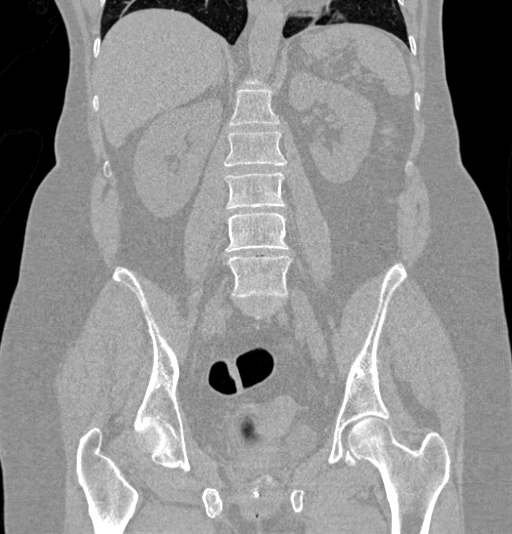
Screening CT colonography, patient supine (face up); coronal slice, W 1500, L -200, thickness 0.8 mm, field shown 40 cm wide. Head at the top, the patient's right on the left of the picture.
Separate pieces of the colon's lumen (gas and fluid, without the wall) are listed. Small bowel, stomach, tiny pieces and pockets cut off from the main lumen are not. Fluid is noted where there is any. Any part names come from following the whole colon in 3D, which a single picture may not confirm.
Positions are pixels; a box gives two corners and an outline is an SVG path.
The open lumen of the colon shows in 2 places.
1. Sigmoid colon, near the midline: x1=209 y1=362 x2=235 y2=394; 1.6 cm wide.
2. Sigmoid colon, near the midline: x1=237 y1=350 x2=272 y2=386; 2.4 cm wide.